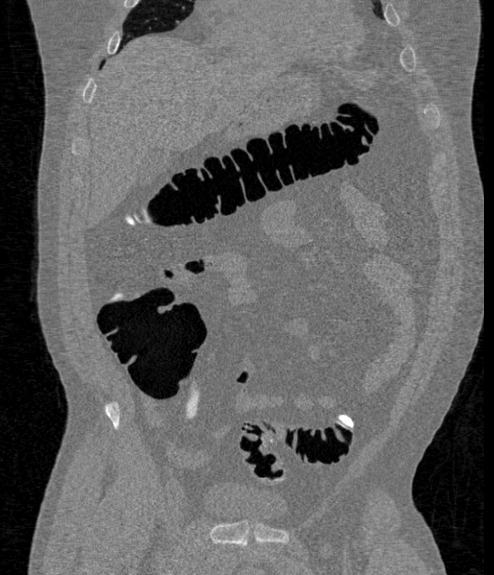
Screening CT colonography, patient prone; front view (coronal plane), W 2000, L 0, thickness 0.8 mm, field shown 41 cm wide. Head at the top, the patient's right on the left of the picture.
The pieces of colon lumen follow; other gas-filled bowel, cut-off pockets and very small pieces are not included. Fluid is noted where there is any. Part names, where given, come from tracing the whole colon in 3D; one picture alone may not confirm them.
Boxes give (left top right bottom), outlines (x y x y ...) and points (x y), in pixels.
6 separate pieces of colon lumen.
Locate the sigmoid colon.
Near the midline, outline (243 437 250 442 256 442 259 439 260 443 257 446 257 450 263 457 270 454 274 457 274 461 269 465 270 471 281 471 280 479 277 480 274 478 268 478 266 476 259 476 255 472 255 468 257 465 255 463 250 463 247 461 250 458 251 451 241 447), 1.2 cm wide, gas-filled; some tagged residue lies along the wall; on the patient's left, outline (341 415 348 416 352 420 353 426 350 430 347 451 340 454 337 457 337 461 332 460 330 463 324 463 316 459 314 462 310 462 305 452 302 456 299 451 296 451 299 443 299 429 303 432 309 430 309 435 312 437 317 430 319 431 320 440 326 442 326 429 330 428 334 437 340 443 346 444 348 442 342 431 335 425), 1.8 cm wide, fluid fills about 15%, tagged (1160 HU), fluid at (335 415 353 431).
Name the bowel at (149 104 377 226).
Transverse colon running into the right colic (hepatic) flexure, 3.3 cm wide.
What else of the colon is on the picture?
Stretch from the ascending colon to the cecum, on the patient's right, outline (161 289 169 291 173 298 158 305 156 311 161 315 174 305 193 305 204 325 205 336 199 346 190 350 196 353 188 372 176 383 176 393 159 398 144 392 128 370 138 355 132 354 123 363 112 348 113 342 107 337 115 334 119 325 103 333 97 320 107 304 129 302), 4.7 cm wide.
Ascending colon, on the patient's right, (109 292 126 300), 0.6 cm wide, filled with fluid, tagged (410 HU).
Right colic (hepatic) flexure, on the patient's right, (134 212 146 221), 0.7 cm wide, part gas, part fluid.